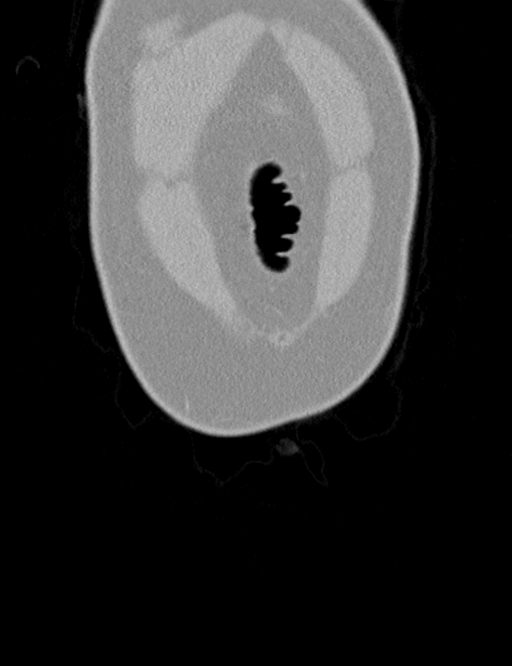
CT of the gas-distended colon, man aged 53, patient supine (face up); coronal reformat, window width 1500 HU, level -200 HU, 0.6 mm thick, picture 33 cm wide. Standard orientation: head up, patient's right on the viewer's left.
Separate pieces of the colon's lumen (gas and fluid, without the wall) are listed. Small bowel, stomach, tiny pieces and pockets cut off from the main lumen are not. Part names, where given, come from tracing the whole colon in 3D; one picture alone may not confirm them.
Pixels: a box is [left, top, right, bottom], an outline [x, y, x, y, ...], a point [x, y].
One piece of colon lumen.
1. Transverse colon near the right colic (hepatic) flexure, near the midline: outline [269, 164, 278, 169, 270, 182, 284, 185, 281, 192, 290, 195, 283, 206, 291, 205, 299, 212, 294, 223, 297, 228, 295, 231, 282, 233, 279, 237, 291, 242, 285, 251, 274, 253, 277, 257, 286, 259, 284, 267, 280, 269, 272, 268, 264, 261, 256, 241, 257, 224, 253, 216, 253, 182, 259, 170]; 2.1 cm wide; gas-filled, no fluid.